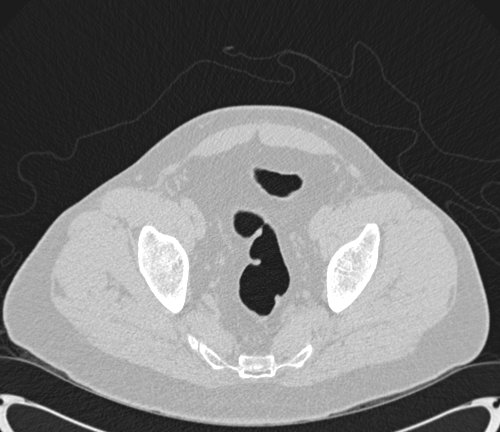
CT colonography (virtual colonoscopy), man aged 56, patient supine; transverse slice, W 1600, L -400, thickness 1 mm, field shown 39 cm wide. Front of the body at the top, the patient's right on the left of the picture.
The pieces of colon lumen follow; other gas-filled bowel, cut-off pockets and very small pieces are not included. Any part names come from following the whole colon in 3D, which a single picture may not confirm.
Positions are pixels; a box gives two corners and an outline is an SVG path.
Height: about 11 cm below the top of the iliac crests. Colon lumen: 2 pieces.
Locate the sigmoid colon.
On the patient's left, x1=256 y1=170 x2=301 y2=195, 1.6 cm wide, gas-filled, no fluid.
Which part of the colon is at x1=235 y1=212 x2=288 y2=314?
Rectum near the sigmoid colon, 2.9 cm wide, no fluid.